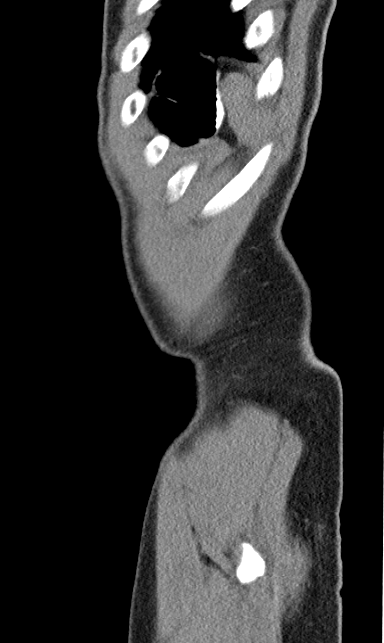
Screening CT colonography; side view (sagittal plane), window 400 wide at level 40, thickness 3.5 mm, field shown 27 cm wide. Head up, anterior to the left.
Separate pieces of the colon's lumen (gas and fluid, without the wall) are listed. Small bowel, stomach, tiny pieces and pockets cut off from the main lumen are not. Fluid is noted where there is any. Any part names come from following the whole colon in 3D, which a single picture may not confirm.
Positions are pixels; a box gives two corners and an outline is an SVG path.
Position: supine (face up), as the fluid layers on the posterior side.
The plane lies 13 cm left of the midline. Colon lumen: one piece.
1. Descending colon near the left colic (splenic) flexure: x1=153 y1=53 x2=223 y2=141; 3.1 cm wide; about 10% fluid, tagged (350 HU), up to 8 mm deep, fluid at x1=213 y1=74 x2=223 y2=128.